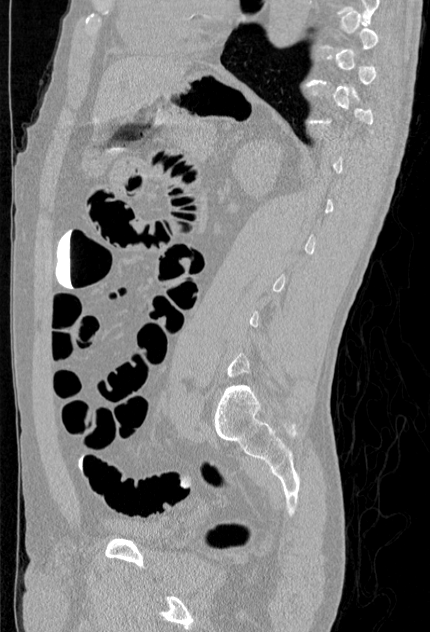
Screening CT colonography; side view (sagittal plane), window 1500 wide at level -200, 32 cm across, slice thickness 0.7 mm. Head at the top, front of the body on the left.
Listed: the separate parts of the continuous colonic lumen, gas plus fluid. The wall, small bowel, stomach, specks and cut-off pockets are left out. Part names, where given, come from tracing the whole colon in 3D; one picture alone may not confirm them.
In pixels: boxes by their left, top, right and bottom edges, outlines as x,y pairs in turn, points as (x, y).
Position: prone (face down), as the fluid layers on the anterior side.
The plane lies 4 cm left of the midline. 4 separate pieces of colon lumen.
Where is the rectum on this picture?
(l=207, t=525, r=247, b=547), 1.6 cm wide, no fluid.
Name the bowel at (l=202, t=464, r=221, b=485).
Upper rectum or lowest sigmoid colon, 1.0 cm wide, gas only.
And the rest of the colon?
Transverse colon, (l=57, t=230, r=111, b=287), 3.2 cm wide, about 25% fluid, contrast-tagged, about 1100 HU, up to 13 mm deep, fluid at (l=57, t=230, r=73, b=277).
Sigmoid colon, outline (87,455,116,469,122,483,132,479,135,489,140,480,175,472,178,484,189,491,172,505,163,502,160,512,156,510,145,517,138,513,130,516,111,507,104,494,92,488,89,477,78,465,80,457), 2.2 cm wide, under 5% fluid, tagged (760 HU), up to 4 mm deep, fluid at (l=78, t=457, r=83, b=470).